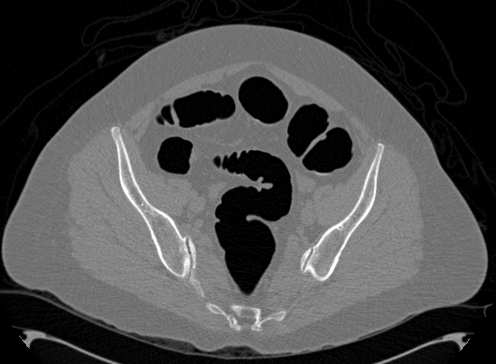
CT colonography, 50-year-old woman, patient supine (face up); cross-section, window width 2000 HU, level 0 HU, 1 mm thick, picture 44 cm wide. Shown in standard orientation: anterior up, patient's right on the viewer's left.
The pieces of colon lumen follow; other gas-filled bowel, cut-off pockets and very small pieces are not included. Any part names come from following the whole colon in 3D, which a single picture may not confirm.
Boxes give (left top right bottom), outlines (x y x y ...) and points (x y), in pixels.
The slice lies about 8 cm below the iliac crests. The open lumen of the colon shows in 7 places.
1. Sigmoid colon, on the patient's right: (158 137 191 173); 2.6 cm wide; gas only.
2. Sigmoid colon, on the patient's right: (162 106 173 123); 0.7 cm wide; gas-filled, no fluid.
3. Sigmoid colon, on the patient's right: (174 91 234 126); 2.7 cm wide; gas-filled, no fluid.
4. Sigmoid colon near the rectum, across the midline: outline (251 150 267 153 283 163 291 192 289 208 279 218 270 220 254 213 245 216 248 222 264 224 274 242 267 266 247 293 227 266 226 251 215 225 220 221 216 209 226 192 238 187 252 187 260 192 273 186 272 182 262 182 261 175 254 180 244 172 223 167 225 156 228 159 235 152 238 159 243 151); 4.3 cm wide; no fluid.
5. Sigmoid colon, near the midline: (239 77 287 122); 3.3 cm wide; gas-filled, no fluid.
6. Sigmoid colon, on the patient's left: outline (312 104 325 111 327 125 323 131 310 141 304 151 298 156 288 144 288 127 301 107); 2.7 cm wide; gas only.
7. Sigmoid colon near the descending colon, on the patient's left: (303 128 351 171); 2.8 cm wide; filled with gas.